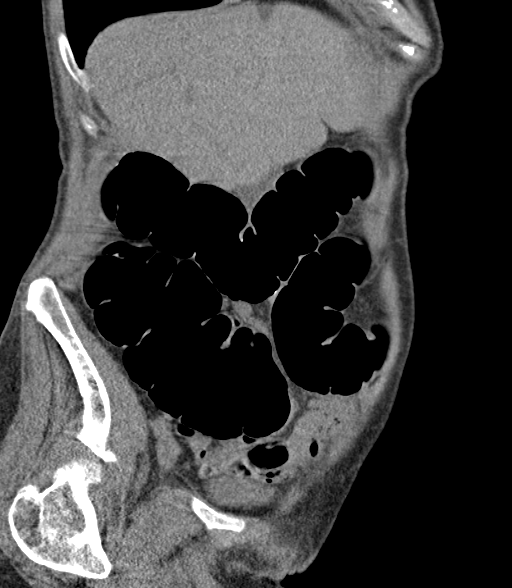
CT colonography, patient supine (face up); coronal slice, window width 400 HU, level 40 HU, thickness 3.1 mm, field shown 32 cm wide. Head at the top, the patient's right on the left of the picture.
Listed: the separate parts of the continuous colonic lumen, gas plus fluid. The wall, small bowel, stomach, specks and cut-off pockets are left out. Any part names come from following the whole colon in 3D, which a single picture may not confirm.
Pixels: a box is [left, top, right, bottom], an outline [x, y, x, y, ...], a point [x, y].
Colon lumen: 3 pieces.
1. Stretch from the ascending colon to the cecum, on the patient's right: outline [117, 243, 151, 250, 144, 265, 158, 255, 170, 257, 174, 263, 165, 290, 180, 264, 196, 266, 220, 298, 198, 326, 218, 316, 229, 325, 216, 346, 219, 352, 233, 346, 240, 329, 248, 331, 246, 345, 252, 350, 259, 336, 266, 339, 288, 402, 280, 426, 254, 436, 241, 423, 234, 436, 213, 435, 184, 422, 182, 411, 176, 415, 159, 405, 150, 394, 154, 379, 147, 388, 131, 376, 127, 351, 138, 348, 153, 325, 135, 341, 116, 344, 101, 331, 95, 314, 114, 297, 105, 295, 91, 305, 85, 290, 87, 274, 103, 257, 129, 258, 123, 248, 109, 250]; 5.0 cm wide; gas-filled, no fluid.
2. Transverse colon running into the hepatic flexure, across the midline: outline [330, 150, 364, 160, 365, 189, 349, 196, 343, 212, 333, 210, 334, 226, 324, 236, 313, 231, 314, 248, 296, 255, 285, 278, 275, 273, 277, 286, 257, 301, 220, 290, 197, 250, 189, 255, 164, 250, 152, 240, 151, 228, 143, 236, 127, 235, 118, 224, 120, 202, 114, 200, 112, 215, 105, 205, 106, 184, 126, 156, 155, 156, 185, 179, 185, 193, 207, 186, 237, 200, 245, 221, 236, 237, 243, 243, 248, 229, 259, 236, 254, 211, 268, 193, 280, 192, 280, 179, 294, 172, 307, 178, 307, 161]; 4.1 cm wide; filled with gas.
3. Transverse colon, on the patient's left: outline [337, 238, 363, 250, 365, 263, 358, 280, 349, 282, 352, 295, 342, 308, 327, 303, 321, 306, 323, 311, 339, 314, 341, 321, 318, 344, 332, 346, 345, 329, 354, 327, 368, 343, 378, 343, 381, 350, 378, 362, 355, 390, 335, 392, 330, 383, 322, 392, 311, 390, 290, 376, 278, 349, 273, 311, 302, 260, 312, 254, 322, 257, 320, 249, 324, 243]; 3.2 cm wide; gas only.